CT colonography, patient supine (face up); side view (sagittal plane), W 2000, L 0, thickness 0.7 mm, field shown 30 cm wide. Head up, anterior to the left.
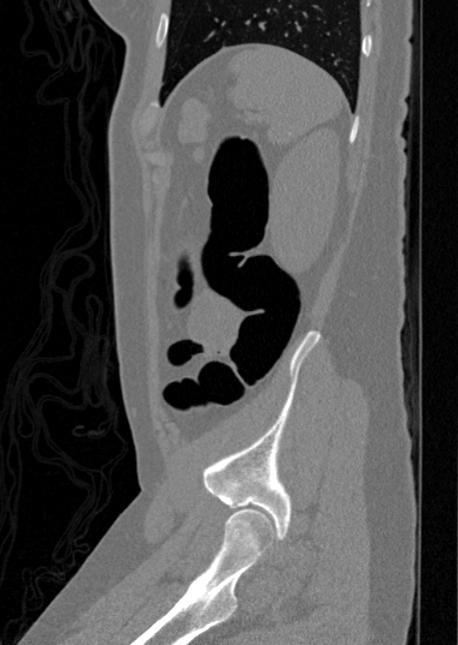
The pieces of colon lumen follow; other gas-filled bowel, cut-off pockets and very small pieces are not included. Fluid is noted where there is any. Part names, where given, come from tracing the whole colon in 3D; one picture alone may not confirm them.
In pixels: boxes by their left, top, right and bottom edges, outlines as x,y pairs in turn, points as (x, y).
The plane lies 9 cm left of the midline. Colon lumen: 3 pieces.
1. Junction of the sigmoid and descending colon: outline (212,362,226,365,232,371,243,387,239,398,227,404,209,400,204,404,190,405,185,409,168,403,163,393,169,384,180,383,184,378,198,384,201,370); 2.4 cm wide.
2. Transverse colon: (l=175, t=263, r=192, b=306); 0.9 cm wide.
3. Descending colon near the sigmoid colon: outline (230,138,247,139,255,145,267,180,267,218,256,245,229,251,227,255,243,256,236,264,238,268,250,257,270,257,294,281,299,300,294,325,279,357,251,385,239,373,230,352,244,319,265,310,245,310,214,290,202,264,203,250,212,231,209,175,221,144); 3.9 cm wide.